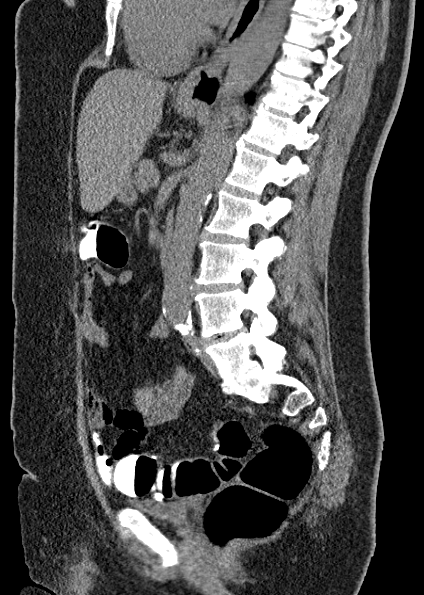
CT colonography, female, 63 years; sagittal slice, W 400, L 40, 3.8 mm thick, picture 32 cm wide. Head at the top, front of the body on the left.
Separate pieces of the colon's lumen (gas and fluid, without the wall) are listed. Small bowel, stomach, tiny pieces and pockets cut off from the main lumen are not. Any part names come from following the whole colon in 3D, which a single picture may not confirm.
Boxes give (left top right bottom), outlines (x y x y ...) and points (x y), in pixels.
The fluid lies against the front wall of the bowel, so the patient is prone (lying on the front).
The plane lies 1 cm left of the midline. The open lumen of the colon shows in 8 places.
| Part | Place | Width | Content |
| --- | --- | --- | --- |
| transverse colon | (80 225 126 266) | 2.2 cm | fluid fills about 35%, tagged (880 HU), up to 15 mm deep, fluid at (80 225 99 256) |
| sigmoid colon | outline (129 456 137 456 137 459 142 461 145 457 153 461 153 476 150 484 145 492 136 494 135 496 121 491 113 483 108 483 103 479 104 477 112 477 118 463) | 2.7 cm | fluid fills about 60%, tagged (1050 HU), up to 27 mm deep, fluid at (103 456 138 496) |
| sigmoid colon | (159 469 169 495) | 0.7 cm | 35% of it is fluid, tagged (580 HU), up to 4 mm deep, fluid at (159 473 164 483) |
| sigmoid colon | (178 461 217 494) | 2.1 cm | filled with gas |
| rectum | (206 487 284 539) | 3.6 cm | no fluid |
| sigmoid colon | (219 423 247 455) | 1.8 cm | gas only |
| sigmoid colon | (225 461 238 470) | 0.6 cm | no fluid |
| rectum near the sigmoid colon | outline (274 429 294 433 309 453 308 475 299 490 289 498 242 478 249 464 272 447 267 438) | 3.7 cm | gas only |